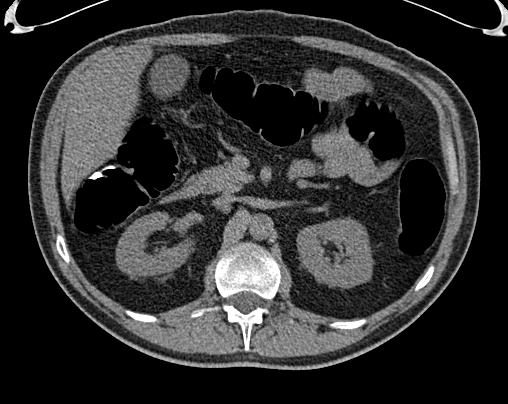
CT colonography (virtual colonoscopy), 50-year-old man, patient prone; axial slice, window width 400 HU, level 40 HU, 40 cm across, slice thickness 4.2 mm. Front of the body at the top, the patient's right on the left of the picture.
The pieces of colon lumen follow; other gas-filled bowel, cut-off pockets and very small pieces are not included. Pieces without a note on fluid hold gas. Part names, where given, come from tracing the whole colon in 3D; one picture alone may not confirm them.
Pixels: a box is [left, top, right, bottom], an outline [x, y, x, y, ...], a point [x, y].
Level: about 14 cm above the iliac crests. Colon lumen: 6 pieces.
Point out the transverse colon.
On the patient's right, [201, 69, 213, 91], 0.8 cm wide; near the midline, outline [222, 70, 228, 70, 233, 77, 242, 73, 250, 78, 248, 112, 260, 86, 265, 85, 289, 90, 294, 100, 299, 92, 309, 95, 310, 108, 315, 103, 317, 105, 317, 117, 307, 128, 300, 127, 294, 141, 287, 144, 273, 142, 262, 134, 262, 126, 255, 130, 245, 118, 235, 116, 215, 99, 214, 91], 3.3 cm wide; on the patient's left, outline [373, 107, 378, 113, 385, 110, 392, 117, 401, 141, 401, 148, 387, 157, 377, 155, 371, 146, 371, 140, 377, 134, 377, 129, 371, 128, 363, 137, 356, 135, 352, 129, 351, 120], 2.1 cm wide.
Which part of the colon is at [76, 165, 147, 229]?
Right colic (hepatic) flexure running into the ascending colon, 3.3 cm wide, 5% of it is fluid, tagged (790 HU), up to 6 mm deep, fluid at [102, 165, 114, 171] and [89, 173, 102, 180].
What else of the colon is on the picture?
Right colic (hepatic) flexure, on the patient's right, outline [152, 126, 162, 131, 157, 138, 171, 145, 176, 158, 170, 166, 176, 170, 169, 173, 173, 177, 167, 186, 160, 188, 152, 183, 145, 183, 157, 192, 155, 196, 136, 175, 136, 168, 133, 165, 128, 166, 132, 160, 129, 158, 120, 162, 118, 158, 118, 155, 124, 154, 120, 148, 130, 143, 126, 139, 130, 133], 3.0 cm wide.
Descending colon, on the patient's left, [401, 161, 444, 253], 3.3 cm wide.